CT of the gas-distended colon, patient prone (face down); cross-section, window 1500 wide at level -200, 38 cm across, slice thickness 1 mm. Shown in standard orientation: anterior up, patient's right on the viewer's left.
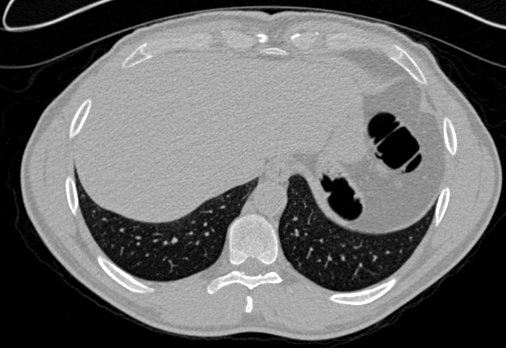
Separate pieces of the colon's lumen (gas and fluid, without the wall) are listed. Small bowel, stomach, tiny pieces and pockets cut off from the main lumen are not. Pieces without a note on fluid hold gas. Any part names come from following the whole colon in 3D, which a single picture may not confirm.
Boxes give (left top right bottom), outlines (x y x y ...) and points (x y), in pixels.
Height: about 22 cm above the iliac crests. The open lumen of the colon shows in 2 places.
1. Splenic flexure, on the patient's left: outline (381 113 392 115 394 117 393 122 398 123 391 130 392 132 404 127 418 145 417 150 408 159 394 168 376 155 380 157 383 154 379 151 378 146 386 137 384 136 375 142 376 137 370 135 368 128 370 121); 2.3 cm wide.
2. Splenic flexure, on the patient's left: (406 154 420 171); 0.5 cm wide.